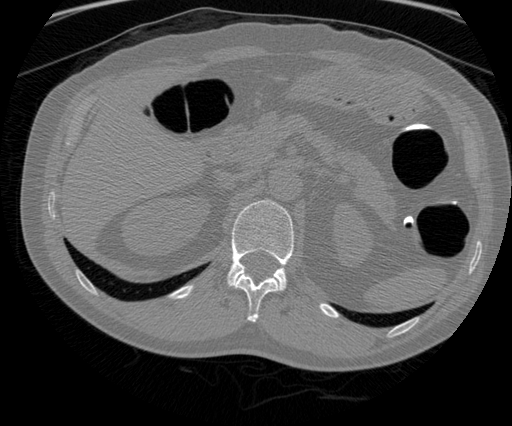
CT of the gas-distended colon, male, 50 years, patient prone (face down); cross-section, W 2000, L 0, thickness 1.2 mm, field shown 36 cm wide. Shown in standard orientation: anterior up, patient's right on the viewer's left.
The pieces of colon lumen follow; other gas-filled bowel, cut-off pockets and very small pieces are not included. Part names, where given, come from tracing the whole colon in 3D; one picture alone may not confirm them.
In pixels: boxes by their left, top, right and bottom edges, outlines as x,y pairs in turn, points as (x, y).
Level: about 13 cm above the iliac crests. 3 separate pieces of colon lumen.
1. Colonic loop, on the patient's right: (l=152, t=80, r=232, b=132); 2.5 cm wide; gas only.
2. Colonic loop, on the patient's left: (l=393, t=130, r=447, b=188); 3.5 cm wide; gas-filled; some tagged residue lies along the wall.
3. Colonic loop, on the patient's left: (l=417, t=205, r=468, b=256); 3.1 cm wide; filled with gas.